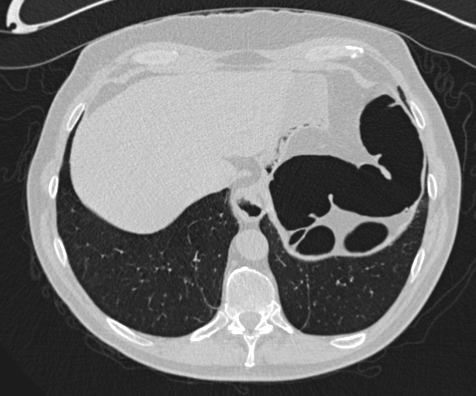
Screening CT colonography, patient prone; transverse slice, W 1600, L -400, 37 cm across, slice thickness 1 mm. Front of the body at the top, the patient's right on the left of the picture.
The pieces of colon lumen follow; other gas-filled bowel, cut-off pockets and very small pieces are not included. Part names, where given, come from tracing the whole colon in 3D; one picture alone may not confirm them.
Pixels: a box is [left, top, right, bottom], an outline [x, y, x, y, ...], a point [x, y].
The slice lies about 18 cm above the top of the iliac crests. The open lumen of the colon shows in 4 places.
1. Colonic loop, on the patient's left: outline [382, 95, 394, 101, 388, 107, 401, 107, 421, 145, 420, 190, 416, 199, 399, 212, 375, 216, 341, 208, 330, 192, 329, 209, 324, 214, 310, 212, 307, 216, 314, 219, 310, 224, 287, 229, 278, 217, 269, 185, 276, 170, 293, 157, 331, 156, 357, 169, 371, 165, 387, 180, 392, 179, 391, 173, 379, 163, 382, 154, 368, 151, 360, 130, 364, 109]; 4.4 cm wide; gas-filled, no fluid.
2. Colonic loop, on the patient's left: [289, 230, 304, 244]; 0.6 cm wide; gas only.
3. Colonic loop, on the patient's left: [297, 226, 334, 254]; 2.1 cm wide; no fluid.
4. Colonic loop, on the patient's left: [345, 223, 386, 251]; 2.0 cm wide; gas only.